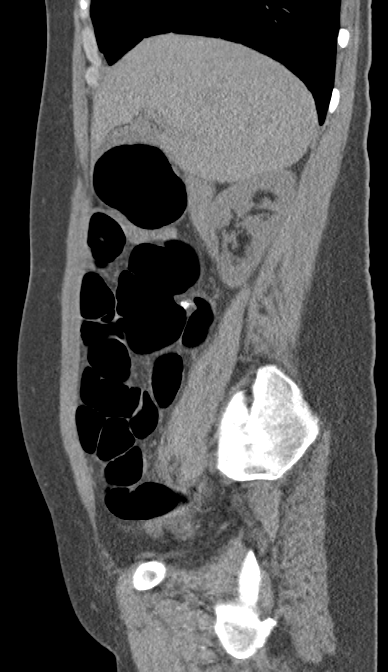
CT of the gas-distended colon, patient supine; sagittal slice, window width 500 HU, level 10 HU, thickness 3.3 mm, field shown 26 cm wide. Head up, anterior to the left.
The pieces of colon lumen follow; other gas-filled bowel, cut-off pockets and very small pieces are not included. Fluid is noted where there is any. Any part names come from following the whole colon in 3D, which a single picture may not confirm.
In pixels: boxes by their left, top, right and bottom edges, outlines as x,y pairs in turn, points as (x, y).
The plane lies 6 cm right of the midline. Colon lumen: 2 pieces.
Hepatic flexure at (l=95, t=145, r=184, b=227): 4.5 cm wide. Cecum at (l=117, t=243, r=197, b=351): 3.6 cm wide.